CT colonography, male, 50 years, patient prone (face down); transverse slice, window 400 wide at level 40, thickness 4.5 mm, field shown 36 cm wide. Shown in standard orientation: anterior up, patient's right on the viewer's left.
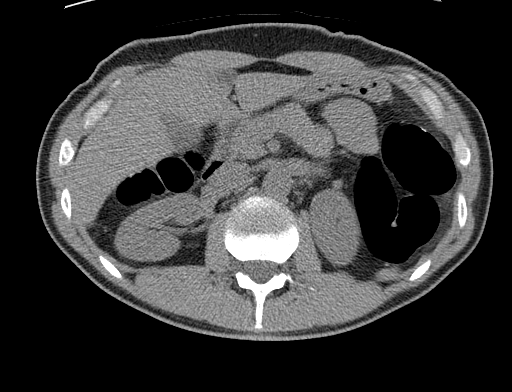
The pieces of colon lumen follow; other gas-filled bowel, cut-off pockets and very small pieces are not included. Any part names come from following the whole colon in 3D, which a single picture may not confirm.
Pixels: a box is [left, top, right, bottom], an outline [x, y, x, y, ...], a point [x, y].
Level: about 10 cm above the top of the iliac crests. 4 separate pieces of colon lumen.
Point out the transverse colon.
On the patient's left, [383, 126, 454, 192], 3.6 cm wide, no fluid.
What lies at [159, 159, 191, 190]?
Hepatic flexure, 1.8 cm wide, filled with gas.
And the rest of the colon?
Hepatic flexure, on the patient's right, outline [146, 171, 149, 171, 154, 175, 162, 189, 158, 192, 155, 192, 148, 186, 146, 197, 130, 201, 122, 200, 119, 193, 126, 181, 135, 177, 139, 177], 1.5 cm wide, filled with gas.
Descending colon, on the patient's left, outline [369, 160, 383, 174, 393, 197, 394, 214, 388, 229, 400, 226, 404, 199, 424, 197, 436, 208, 437, 222, 431, 235, 400, 261, 378, 255, 365, 234, 356, 188], 2.6 cm wide, filled with gas.
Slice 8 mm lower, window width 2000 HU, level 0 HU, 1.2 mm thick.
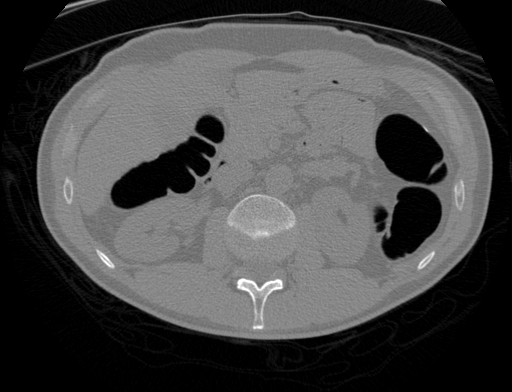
Colon lumen: 5 pieces.
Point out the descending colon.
On the patient's left, [375, 209, 386, 230], 0.6 cm wide, gas-filled, no fluid; on the patient's left, [383, 188, 440, 258], 3.1 cm wide, gas only.
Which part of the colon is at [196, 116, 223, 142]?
Transverse colon near the hepatic flexure, 1.4 cm wide, filled with gas.
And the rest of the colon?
Hepatic flexure, on the patient's right, outline [191, 137, 212, 146, 214, 152, 211, 156, 200, 153, 209, 164, 202, 175, 185, 166, 194, 179, 190, 189, 176, 192, 167, 186, 165, 194, 140, 204, 131, 207, 115, 204, 111, 193, 122, 177, 143, 163, 174, 151], 2.5 cm wide, gas only.
Transverse colon, on the patient's left, [376, 114, 445, 183], 3.6 cm wide, gas only.
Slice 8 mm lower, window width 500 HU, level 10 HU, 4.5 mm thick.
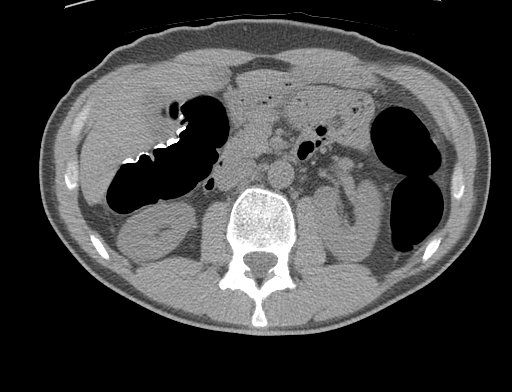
Colon lumen: 3 pieces.
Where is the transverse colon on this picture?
Transverse colon running into the hepatic flexure, on the patient's right, outline [198, 99, 219, 103, 227, 121, 225, 139, 213, 147, 217, 156, 207, 174, 178, 195, 159, 196, 125, 212, 114, 209, 108, 202, 108, 191, 127, 159, 135, 159, 136, 164, 144, 155, 154, 163, 156, 145, 172, 139, 178, 142, 189, 125, 188, 119, 183, 121, 187, 114, 182, 107], 3.4 cm wide, a little fluid, tagged bright, near 1340 HU, up to 7 mm deep, fluid at [156, 139, 177, 148] and [125, 159, 135, 164]; on the patient's left, [372, 108, 438, 172], 3.3 cm wide, no fluid.
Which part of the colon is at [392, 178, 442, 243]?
Descending colon, 3.5 cm wide, gas-filled, no fluid.